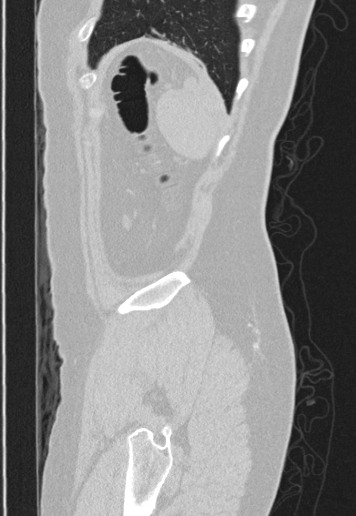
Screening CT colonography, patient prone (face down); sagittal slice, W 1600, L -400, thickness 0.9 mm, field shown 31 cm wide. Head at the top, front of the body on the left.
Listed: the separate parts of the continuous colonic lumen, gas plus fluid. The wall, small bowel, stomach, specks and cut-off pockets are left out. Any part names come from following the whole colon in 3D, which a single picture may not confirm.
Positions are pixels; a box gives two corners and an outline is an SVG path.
The plane lies 12 cm left of the midline. The open lumen of the colon shows in one place.
1. Descending colon running into the splenic flexure: x1=112 y1=56 x2=147 y2=132; 2.4 cm wide; filled with gas.